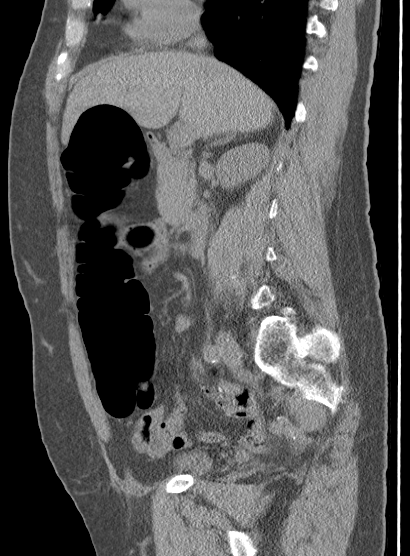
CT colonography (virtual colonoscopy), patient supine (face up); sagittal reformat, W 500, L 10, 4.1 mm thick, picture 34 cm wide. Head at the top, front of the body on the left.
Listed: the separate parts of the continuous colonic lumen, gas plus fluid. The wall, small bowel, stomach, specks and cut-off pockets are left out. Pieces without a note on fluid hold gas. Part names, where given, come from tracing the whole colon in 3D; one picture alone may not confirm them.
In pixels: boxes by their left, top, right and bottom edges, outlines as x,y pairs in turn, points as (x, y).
The plane lies 4 cm right of the midline. Colon lumen: 4 pieces.
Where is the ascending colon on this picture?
(l=133, t=230, r=148, b=242), 1.1 cm wide.
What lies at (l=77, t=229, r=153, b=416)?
Transverse colon, 5.4 cm wide.
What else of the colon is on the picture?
Transverse colon running into the right colic (hepatic) flexure, outline (104,105,118,108,132,119,144,145,141,156,146,158,146,165,142,173,136,174,134,165,140,158,130,151,117,168,127,180,118,188,116,202,88,217,78,213,74,204,78,196,90,196,72,188,67,176,79,173,63,164,62,155,81,116), 4.8 cm wide.
Transverse colon, (l=138, t=392, r=151, b=407), 1.0 cm wide.